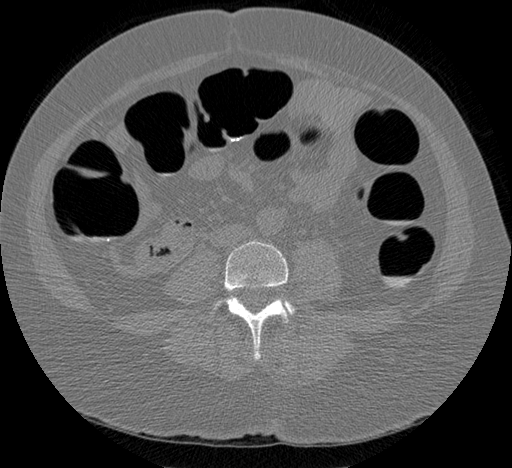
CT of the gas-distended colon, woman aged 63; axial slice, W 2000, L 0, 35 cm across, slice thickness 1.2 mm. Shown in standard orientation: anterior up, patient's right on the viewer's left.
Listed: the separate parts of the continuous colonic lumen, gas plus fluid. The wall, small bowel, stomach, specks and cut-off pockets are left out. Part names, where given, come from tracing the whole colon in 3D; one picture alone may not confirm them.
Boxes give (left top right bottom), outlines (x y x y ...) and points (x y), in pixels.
Patient supine (face up): fluid settles along the back wall.
The slice lies about 1 cm above the iliac crests. Colon lumen: 7 pieces.
Loop of colon, on the patient's right, at (53 141 138 241): 4.3 cm wide, fluid fills about 5%, tagged (210 HU), up to 5 mm deep, fluid at (75 234 117 241). Loop of colon, on the patient's right, at (125 93 188 171): 3.5 cm wide, filled with gas. Loop of colon, near the midline, at (198 69 292 150): 3.7 cm wide, gas-filled; some tagged residue lies along the wall. Loop of colon, near the midline, at (254 133 289 159): 1.7 cm wide, filled with gas. Loop of colon, on the patient's left, at (354 110 418 164): 3.4 cm wide, gas only. Loop of colon, on the patient's left, at (368 173 423 225): 3.5 cm wide, 5% of it is fluid, contrast-tagged, about 210 HU, up to 5 mm deep, fluid at (380 219 410 225). Loop of colon, on the patient's left, at (379 227 434 286): 2.6 cm wide, 15% of it is fluid, contrast-tagged, about 310 HU, up to 9 mm deep, fluid at (382 274 412 286).